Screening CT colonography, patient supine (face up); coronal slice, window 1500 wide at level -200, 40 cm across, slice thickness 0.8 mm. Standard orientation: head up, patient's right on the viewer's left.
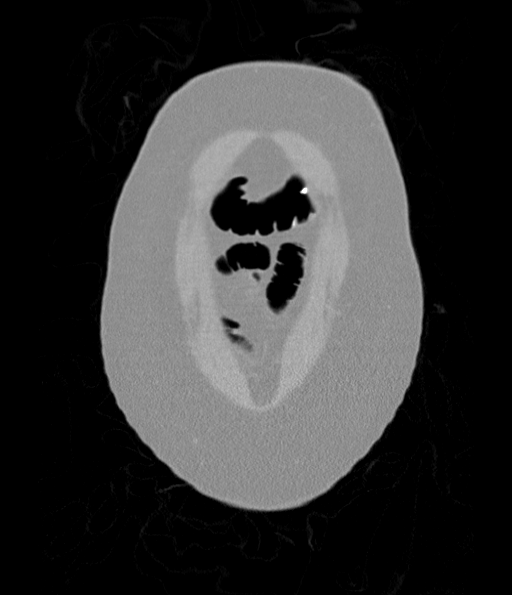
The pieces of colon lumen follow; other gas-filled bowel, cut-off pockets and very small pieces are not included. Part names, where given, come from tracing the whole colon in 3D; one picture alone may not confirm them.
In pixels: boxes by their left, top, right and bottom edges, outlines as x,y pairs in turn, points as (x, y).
The open lumen of the colon shows in one place.
1. Transverse colon, across the midline: outline (239,177,245,179,237,186,243,193,239,198,245,200,247,205,264,203,296,178,302,185,298,192,306,197,310,210,300,220,294,215,290,225,284,229,279,229,274,220,272,230,267,234,261,234,258,228,253,234,246,232,241,235,231,227,224,229,216,223,212,208,230,182); 2.6 cm wide; gas, with bright residue at its wall.